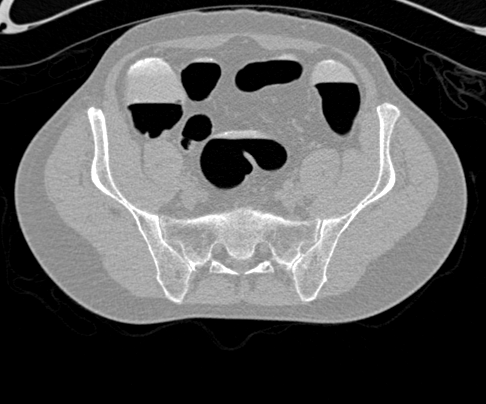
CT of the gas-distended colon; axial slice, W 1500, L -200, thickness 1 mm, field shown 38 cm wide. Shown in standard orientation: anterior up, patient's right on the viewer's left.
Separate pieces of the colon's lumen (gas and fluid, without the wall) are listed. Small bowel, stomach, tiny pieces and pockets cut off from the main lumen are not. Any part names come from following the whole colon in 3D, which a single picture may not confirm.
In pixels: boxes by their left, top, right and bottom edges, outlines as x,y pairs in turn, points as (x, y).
Position: prone (face down), as the fluid layers on the anterior side.
The slice lies about 6 cm below the iliac crests. The open lumen of the colon shows in 4 places.
Loop of colon, on the patient's right, at (l=181, t=59, r=220, b=100): 2.5 cm wide, gas-filled, no fluid. Loop of colon, near the midline, at (l=201, t=130, r=286, b=187): 3.4 cm wide, about 10% fluid, about 180 HU, up to 8 mm deep, fluid at (l=218, t=130, r=271, b=139). Loop of colon, near the midline, at (l=236, t=55, r=301, b=90): 2.1 cm wide, fluid fills about 10%, about 180 HU, up to 5 mm deep, fluid at (l=273, t=55, r=296, b=61). Loop of colon, on the patient's left, at (l=312, t=60, r=359, b=133): 3.1 cm wide, about 35% fluid, about 160 HU, up to 20 mm deep, fluid at (l=312, t=60, r=356, b=84).